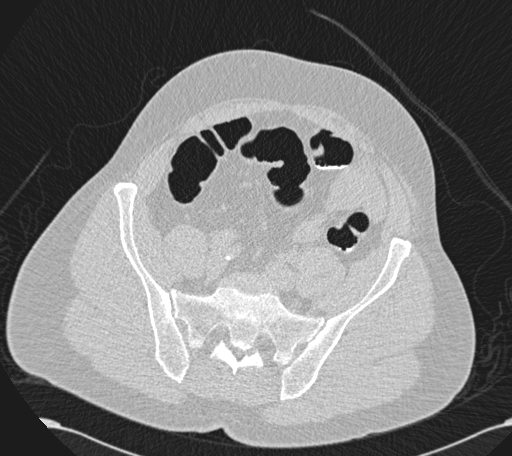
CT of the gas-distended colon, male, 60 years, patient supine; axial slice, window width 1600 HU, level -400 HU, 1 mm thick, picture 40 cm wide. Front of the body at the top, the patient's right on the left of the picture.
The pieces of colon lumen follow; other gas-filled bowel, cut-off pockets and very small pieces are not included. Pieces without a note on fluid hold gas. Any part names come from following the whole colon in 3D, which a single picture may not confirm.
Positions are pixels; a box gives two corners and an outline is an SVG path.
Height: about 6 cm below the iliac crests. Colon lumen: 6 pieces.
1. Loop of colon, on the patient's right: outline M194 136L211 150L216 161L206 178L198 182L200 189L196 195L190 201L182 202L174 197L170 189L169 174L174 169L172 159L178 148Z; 3.1 cm wide.
2. Loop of colon, on the patient's right: outline M207 130L212 133L220 145L222 149L221 155H219L202 136L201 131Z; 0.7 cm wide.
3. Loop of colon, near the midline: outline M240 118H246L250 123V128L245 134L239 137L232 148H229L214 128V126L226 122L229 123Z; 1.6 cm wide.
4. Loop of colon, near the midline: outline M282 127L296 135L309 166L305 178L297 186L302 195L292 204H284L277 199L275 192L280 186L268 177L270 170L281 168L284 161L258 160L255 155L249 157L241 151L242 146L251 143L261 131Z; 2.5 cm wide.
5. Loop of colon, on the patient's left: outline M322 130L329 131L330 137L338 138L349 144L352 150V156L348 163L327 164L325 162L323 165L316 163L315 159L323 156L325 154V149L320 141L317 147H312L311 139Z; 1.9 cm wide; gas-filled; some tagged residue lies along the wall.
6. Loop of colon, on the patient's left: outline M355 213H362L366 216L367 219V226L364 230L361 231L349 223L347 225L352 235L356 237V241L350 246H346L344 249L341 246L330 242L327 235L329 229L334 228L336 230H340L345 224L348 223L347 221L349 217Z; 1.4 cm wide; gas, with bright residue at its wall.